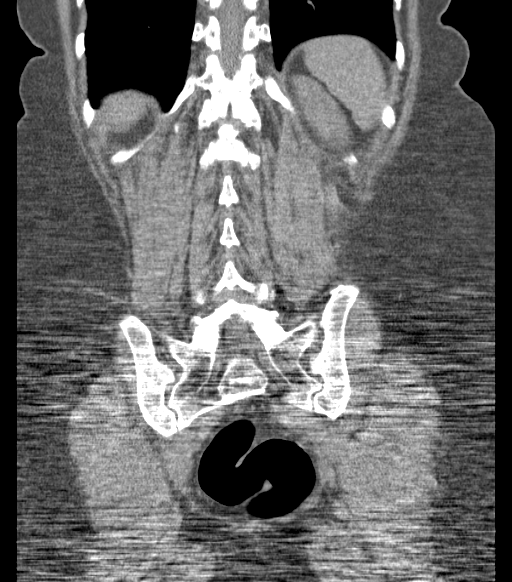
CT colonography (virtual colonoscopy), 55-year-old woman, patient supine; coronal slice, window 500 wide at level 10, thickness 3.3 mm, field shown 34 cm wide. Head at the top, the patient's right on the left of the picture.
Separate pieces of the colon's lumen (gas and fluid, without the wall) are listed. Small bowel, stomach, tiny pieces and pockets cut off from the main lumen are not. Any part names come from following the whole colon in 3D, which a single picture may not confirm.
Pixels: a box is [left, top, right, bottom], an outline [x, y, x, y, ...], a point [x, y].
One piece of colon lumen.
1. Rectum near the sigmoid colon, across the midline: outline [241, 421, 249, 424, 253, 433, 247, 448, 233, 463, 235, 470, 269, 440, 293, 444, 310, 463, 313, 478, 309, 490, 285, 512, 272, 516, 253, 512, 254, 502, 275, 489, 266, 476, 257, 489, 232, 503, 216, 499, 201, 485, 200, 467, 205, 452, 218, 434, 231, 438, 232, 434, 222, 432]; 2.8 cm wide; no fluid.